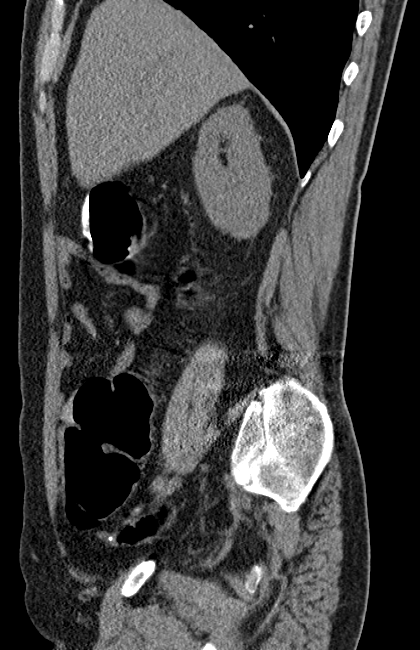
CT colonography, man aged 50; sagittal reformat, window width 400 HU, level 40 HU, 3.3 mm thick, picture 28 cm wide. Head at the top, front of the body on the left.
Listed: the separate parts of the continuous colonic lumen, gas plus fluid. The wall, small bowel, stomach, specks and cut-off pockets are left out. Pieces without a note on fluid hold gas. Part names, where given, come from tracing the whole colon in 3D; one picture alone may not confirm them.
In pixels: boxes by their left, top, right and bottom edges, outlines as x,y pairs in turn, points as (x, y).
The fluid lies against the front wall of the bowel, so the patient is prone.
The plane lies 7 cm right of the midline. The open lumen of the colon shows in 3 places.
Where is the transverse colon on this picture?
(l=83, t=183, r=136, b=260), 3.2 cm wide, fluid fills about 10%, tagged (350 HU), up to 9 mm deep, fluid at (l=83, t=198, r=96, b=248).
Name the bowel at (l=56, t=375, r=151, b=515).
Cecum near the ascending colon, 3.5 cm wide, under 5% fluid, untagged (80 HU), up to 13 mm deep, fluid at (l=56, t=406, r=75, b=421).
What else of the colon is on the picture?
Cecum, (l=68, t=504, r=94, b=526), 0.8 cm wide.